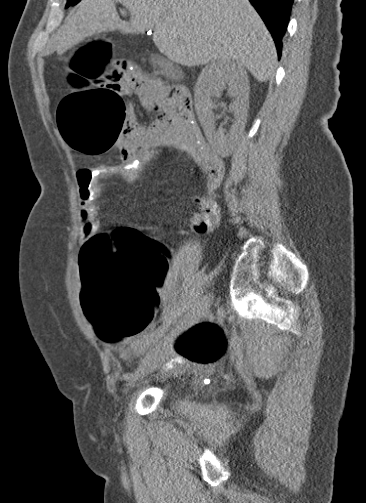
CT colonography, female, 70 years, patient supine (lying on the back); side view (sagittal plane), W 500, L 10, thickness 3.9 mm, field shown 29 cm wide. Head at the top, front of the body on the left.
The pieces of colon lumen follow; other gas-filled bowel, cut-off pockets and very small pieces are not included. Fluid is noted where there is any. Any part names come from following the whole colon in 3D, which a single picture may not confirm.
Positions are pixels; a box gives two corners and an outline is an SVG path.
The plane lies 6 cm right of the midline. The open lumen of the colon shows in 5 places.
1. Colon: x1=57 y1=89 x2=124 y2=154; 4.7 cm wide.
2. Colon: x1=73 y1=43 x2=109 y2=76; 2.1 cm wide.
3. Colon: x1=79 y1=228 x2=167 y2=335; 5.5 cm wide.
4. Colon: x1=97 y1=330 x2=115 y2=339; 0.5 cm wide.
5. Colon: x1=177 y1=324 x2=224 y2=362; 2.8 cm wide.